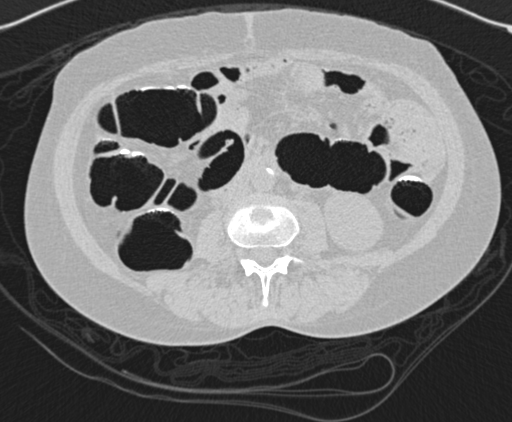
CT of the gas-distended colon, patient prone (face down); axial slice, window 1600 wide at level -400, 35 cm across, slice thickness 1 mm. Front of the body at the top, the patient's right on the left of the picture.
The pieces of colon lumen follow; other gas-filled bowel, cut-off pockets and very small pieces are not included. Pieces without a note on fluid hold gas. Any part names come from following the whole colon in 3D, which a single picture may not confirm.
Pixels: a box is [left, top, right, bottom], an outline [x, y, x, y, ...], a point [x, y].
Height: about 4 cm above the iliac crests. The open lumen of the colon shows in 9 places.
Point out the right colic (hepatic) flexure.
On the patient's right, [155, 179, 174, 203], 0.5 cm wide; on the patient's right, outline [180, 184, 183, 184, 187, 188, 191, 189, 195, 194, 195, 198, 192, 203, 183, 209, 177, 208, 168, 202], 1.4 cm wide.
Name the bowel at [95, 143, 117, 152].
Transverse colon, 0.5 cm wide.
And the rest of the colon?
Transverse colon near the right colic (hepatic) flexure, on the patient's right, [90, 150, 162, 210], 3.0 cm wide, about 5% fluid, tagged bright, near 480 HU, up to 6 mm deep, fluid at [117, 150, 143, 158].
Transverse colon, on the patient's right, outline [109, 104, 114, 120, 116, 130, 115, 132, 107, 130, 99, 122, 99, 114, 102, 108], 1.0 cm wide.
Transverse colon, on the patient's right, [116, 85, 215, 146], 3.8 cm wide, a little fluid, tagged bright, near 410 HU, up to 4 mm deep, fluid at [167, 85, 186, 90].
Ascending colon near the right colic (hepatic) flexure, on the patient's right, [119, 212, 191, 270], 3.3 cm wide, gas, with bright residue at its wall.
Sigmoid colon, on the patient's left, [276, 133, 385, 192], 3.2 cm wide.
Descending colon, on the patient's left, [392, 181, 431, 215], 2.1 cm wide, gas, with bright residue at its wall.